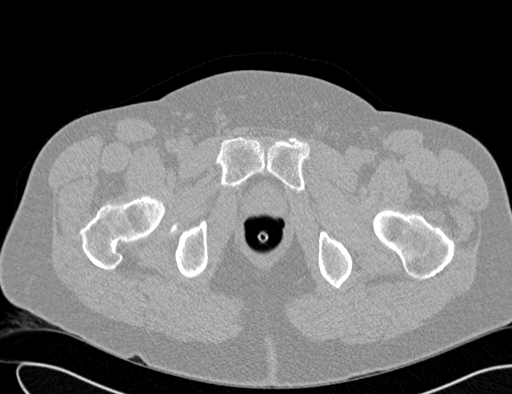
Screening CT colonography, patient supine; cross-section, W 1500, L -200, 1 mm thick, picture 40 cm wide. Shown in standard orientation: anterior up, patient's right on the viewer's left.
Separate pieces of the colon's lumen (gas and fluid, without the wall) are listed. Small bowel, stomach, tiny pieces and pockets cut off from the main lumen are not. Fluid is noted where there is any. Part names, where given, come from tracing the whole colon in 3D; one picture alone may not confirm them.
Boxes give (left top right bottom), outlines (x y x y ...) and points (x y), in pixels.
Height: about 17 cm below the top of the iliac crests. Colon lumen: one piece.
1. Rectum, near the midline: (245 217 283 250); 2.5 cm wide.